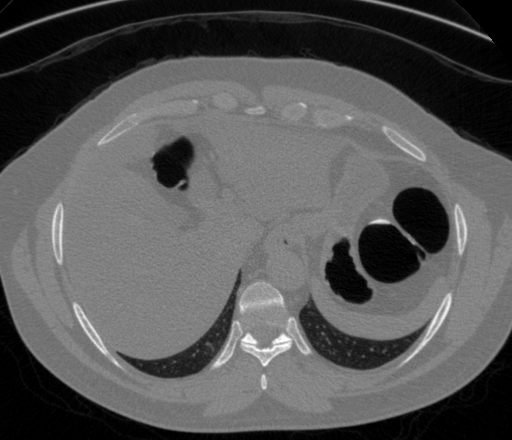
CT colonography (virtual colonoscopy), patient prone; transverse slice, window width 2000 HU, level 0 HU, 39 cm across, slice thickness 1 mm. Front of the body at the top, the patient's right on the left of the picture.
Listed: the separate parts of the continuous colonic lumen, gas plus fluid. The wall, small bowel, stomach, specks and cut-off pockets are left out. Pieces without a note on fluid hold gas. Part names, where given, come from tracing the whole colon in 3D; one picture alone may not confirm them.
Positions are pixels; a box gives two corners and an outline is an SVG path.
The slice lies about 22 cm above the iliac crests. Colon lumen: 3 pieces.
1. Colon, on the patient's right: outline M180 140L186 141L189 144L191 156L188 157L186 162L181 164L184 177L180 178L173 185L167 186L159 180L154 157L157 154L165 152L169 149L167 148H170Z; 1.9 cm wide.
2. Colon, on the patient's left: x1=359 y1=219 x2=424 y2=282; 3.8 cm wide; about 5% fluid, tagged (480 HU), up to 6 mm deep, fluid at x1=370 y1=219 x2=389 y2=226.
3. Colon, on the patient's left: x1=393 y1=188 x2=447 y2=252; 3.3 cm wide.
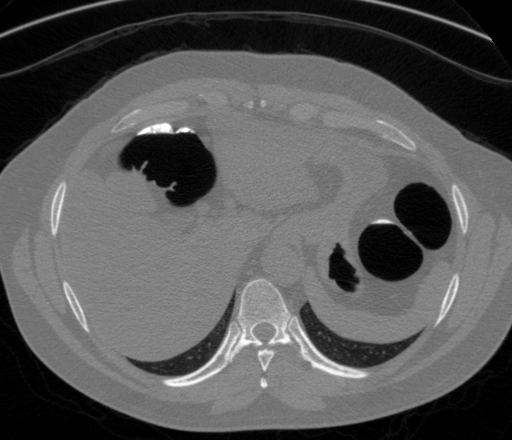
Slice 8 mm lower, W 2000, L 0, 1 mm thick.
The open lumen of the colon shows in 3 places.
1. Colon, on the patient's right: outline M159 123L169 124L173 129L193 130L211 156L213 181L191 202L176 204L168 197L167 192L176 190L175 180L163 186L155 179H148L143 170L149 162L147 159L138 168L134 164L126 167L122 162L121 155L138 137V132Z; 3.9 cm wide; about 10% fluid, tagged (810 HU), up to 11 mm deep, fluid at x1=137 y1=123 x2=194 y2=137.
2. Colon, on the patient's left: x1=359 y1=219 x2=422 y2=280; 3.8 cm wide; fluid fills about 5%, contrast-tagged, about 530 HU, up to 5 mm deep, fluid at x1=373 y1=219 x2=390 y2=225.
3. Colon, on the patient's left: x1=395 y1=184 x2=450 y2=248; 3.4 cm wide.
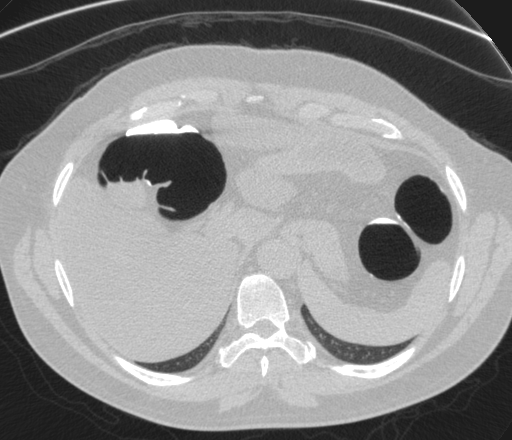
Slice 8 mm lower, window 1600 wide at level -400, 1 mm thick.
The open lumen of the colon shows in 3 places.
1. Colon, on the patient's right: outline M153 118L193 127L219 153L225 174L221 191L189 217L171 218L160 210L177 211L160 203L157 197L159 189L167 188L171 179L152 183L145 177V168L140 177L126 180L119 175L117 180H110L100 166L113 142L123 138L133 126Z; 4.2 cm wide; fluid fills about 10%, contrast-tagged, about 970 HU, up to 15 mm deep, fluid at x1=125 y1=118 x2=197 y2=137.
2. Colon, on the patient's left: x1=359 y1=218 x2=418 y2=279; 3.9 cm wide; fluid fills about 5%, contrast-tagged, about 570 HU, up to 6 mm deep, fluid at x1=371 y1=218 x2=395 y2=225.
3. Colon, on the patient's left: x1=395 y1=176 x2=450 y2=242; 3.4 cm wide.